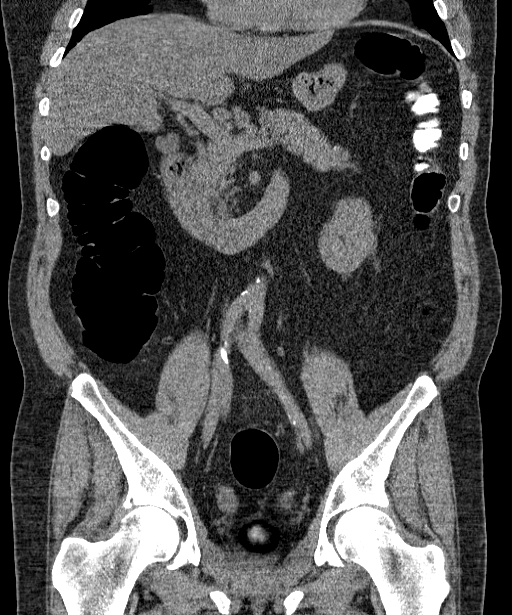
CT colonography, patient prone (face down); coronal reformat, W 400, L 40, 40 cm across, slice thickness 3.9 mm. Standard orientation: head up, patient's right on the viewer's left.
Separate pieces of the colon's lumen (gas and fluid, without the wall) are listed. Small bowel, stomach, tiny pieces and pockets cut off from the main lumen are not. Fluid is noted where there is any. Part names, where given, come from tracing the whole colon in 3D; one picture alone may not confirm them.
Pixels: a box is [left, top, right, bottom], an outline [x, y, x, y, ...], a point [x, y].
7 separate pieces of colon lumen.
1. Hepatic flexure running into the ascending colon, on the patient's right: outline [110, 127, 140, 138, 145, 164, 129, 167, 138, 176, 134, 186, 110, 185, 126, 193, 107, 204, 130, 205, 109, 225, 132, 213, 143, 217, 153, 238, 127, 252, 156, 246, 163, 258, 159, 288, 136, 294, 154, 300, 154, 324, 125, 360, 106, 358, 87, 344, 91, 332, 73, 294, 90, 291, 75, 290, 73, 280, 83, 276, 77, 272, 81, 259, 101, 270, 94, 258, 103, 254, 83, 254, 97, 243, 80, 242, 92, 230, 75, 233, 80, 224, 71, 223, 69, 206, 89, 204, 68, 201, 64, 189, 69, 172, 89, 179, 72, 168, 75, 158, 93, 135]; 4.8 cm wide.
2. Rectum near the sigmoid colon, near the midline: [232, 431, 277, 486]; 3.5 cm wide.
3. Rectum, near the midline: [240, 524, 278, 543]; 1.5 cm wide; both gas and fluid.
4. Left colic (splenic) flexure, on the patient's left: outline [378, 35, 387, 35, 405, 41, 412, 52, 416, 47, 419, 55, 423, 56, 418, 73, 406, 77, 401, 66, 386, 71, 376, 70, 359, 56, 357, 51, 359, 42, 364, 38]; 2.7 cm wide.
5. Descending colon, on the patient's left: outline [421, 85, 428, 88, 426, 91, 427, 94, 433, 94, 435, 96, 437, 102, 433, 106, 432, 111, 415, 111, 413, 108, 414, 103, 406, 97, 407, 92, 414, 90]; 1.5 cm wide; 80% of it is fluid, tagged bright, near 900 HU, fluid at [406, 91, 437, 112].
6. Descending colon, on the patient's left: [413, 174, 444, 210]; 2.0 cm wide.
7. Descending colon, on the patient's left: [414, 122, 439, 150]; 1.5 cm wide; filled with fluid, tagged bright, near 1000 HU.